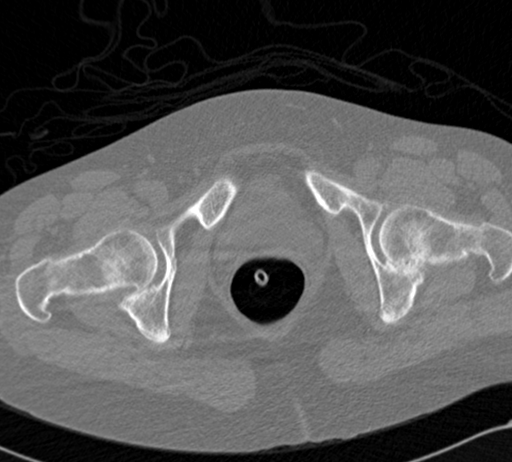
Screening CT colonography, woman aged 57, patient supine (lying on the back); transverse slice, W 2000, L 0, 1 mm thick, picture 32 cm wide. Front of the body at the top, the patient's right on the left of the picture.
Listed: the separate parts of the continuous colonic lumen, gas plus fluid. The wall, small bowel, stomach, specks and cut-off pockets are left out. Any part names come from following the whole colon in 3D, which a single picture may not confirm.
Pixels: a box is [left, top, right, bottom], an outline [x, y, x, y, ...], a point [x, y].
The slice lies about 16 cm below the top of the iliac crests. The open lumen of the colon shows in one place.
1. Rectum, near the midline: [231, 260, 303, 322]; 3.7 cm wide; filled with gas.